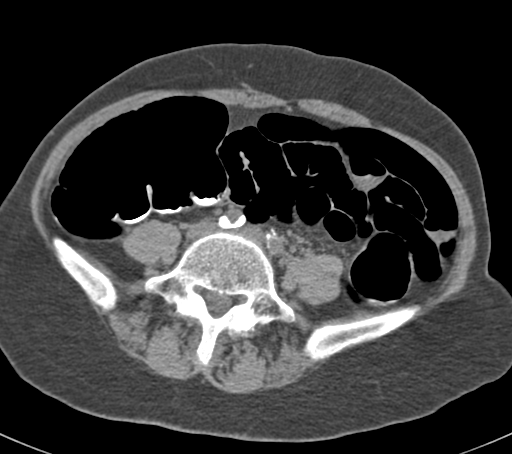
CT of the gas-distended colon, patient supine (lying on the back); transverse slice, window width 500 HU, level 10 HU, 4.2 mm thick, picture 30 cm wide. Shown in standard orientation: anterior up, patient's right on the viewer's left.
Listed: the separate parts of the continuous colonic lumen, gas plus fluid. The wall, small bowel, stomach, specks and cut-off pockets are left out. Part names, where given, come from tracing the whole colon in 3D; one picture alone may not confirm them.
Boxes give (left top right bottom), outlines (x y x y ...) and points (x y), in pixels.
The slice lies about 1 cm below the top of the iliac crests. Colon lumen: 2 pieces.
| Part | Side | Place | Width | Content |
| --- | --- | --- | --- | --- |
| cecum near the ascending colon | on the patient's right | (53 98 226 235) | 5.1 cm | a little fluid, contrast-tagged, about 660 HU, up to 8 mm deep, fluid at (193 191 220 204), (158 205 184 212) and (126 212 145 222) |
| junction of the sigmoid and descending colon | on the patient's left | (352 234 408 298) | 3.0 cm | gas only |